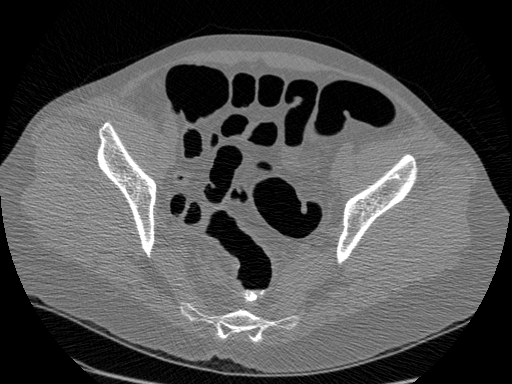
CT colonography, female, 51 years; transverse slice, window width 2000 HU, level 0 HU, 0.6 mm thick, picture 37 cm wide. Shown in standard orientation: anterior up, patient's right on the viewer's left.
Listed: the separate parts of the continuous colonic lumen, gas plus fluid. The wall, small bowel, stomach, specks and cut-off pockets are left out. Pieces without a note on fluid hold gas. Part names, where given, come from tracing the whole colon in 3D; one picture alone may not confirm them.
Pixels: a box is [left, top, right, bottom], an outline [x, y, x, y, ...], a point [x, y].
Position: supine, as the fluid layers on the posterior side.
Height: about 9 cm below the iliac crests. Colon lumen: 4 pieces.
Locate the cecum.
On the patient's right, [166, 65, 228, 121], 3.6 cm wide.
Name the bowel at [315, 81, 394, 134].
Sigmoid colon, 2.4 cm wide.
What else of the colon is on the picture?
Sigmoid colon, near the midline, outline [219, 211, 224, 211, 228, 217, 233, 218, 227, 219, 234, 221, 237, 228, 249, 236, 269, 260, 270, 277, 266, 291, 254, 300, 246, 300, 240, 288, 243, 282, 238, 278, 241, 267, 239, 258, 227, 250, 217, 237, 206, 232, 212, 215], 2.2 cm wide, fluid fills about 10%, tagged bright, near 660 HU, up to 12 mm deep, fluid at [240, 285, 266, 301].
Sigmoid colon, on the patient's left, outline [269, 178, 279, 178, 292, 187, 302, 214, 307, 213, 307, 202, 315, 203, 319, 207, 319, 221, 309, 233, 302, 237, 283, 234, 269, 224, 260, 213, 254, 200, 254, 190, 257, 184], 2.9 cm wide.